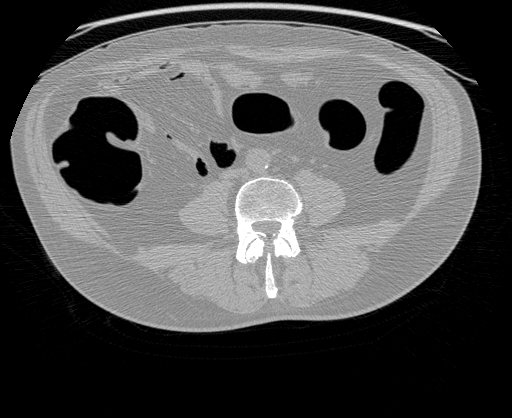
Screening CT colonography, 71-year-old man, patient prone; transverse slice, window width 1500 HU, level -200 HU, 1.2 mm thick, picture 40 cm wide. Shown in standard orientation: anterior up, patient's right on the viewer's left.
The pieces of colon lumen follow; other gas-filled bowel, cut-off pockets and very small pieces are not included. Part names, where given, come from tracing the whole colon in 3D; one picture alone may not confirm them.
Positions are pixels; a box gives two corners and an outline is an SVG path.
Height: about 1 cm above the top of the iliac crests. 4 separate pieces of colon lumen.
1. Cecum near the ascending colon, on the patient's right: x1=53 y1=87 x2=141 y2=204; 4.4 cm wide; a trace of fluid.
2. Sigmoid colon, near the midline: x1=233 y1=94 x2=291 y2=132; 3.1 cm wide; filled with gas.
3. Sigmoid colon, on the patient's left: x1=319 y1=100 x2=365 y2=149; 2.8 cm wide; gas-filled, no fluid.
4. Descending colon, on the patient's left: x1=375 y1=82 x2=423 y2=173; 2.7 cm wide; filled with gas.
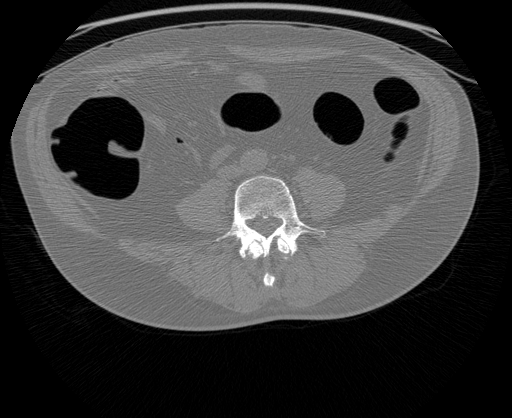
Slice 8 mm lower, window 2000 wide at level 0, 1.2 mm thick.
The open lumen of the colon shows in 5 places.
1. Cecum near the ascending colon, on the patient's right: x1=52 y1=85 x2=143 y2=198; 3.7 cm wide; fluid fills about 5%, untagged (30 HU), up to 11 mm deep, fluid at x1=90 y1=85 x2=119 y2=98.
2. Sigmoid colon, near the midline: x1=221 y1=93 x2=279 y2=130; 2.9 cm wide; filled with gas.
3. Sigmoid colon, on the patient's left: x1=314 y1=92 x2=363 y2=144; 3.1 cm wide; filled with gas.
4. Descending colon near the sigmoid colon, on the patient's left: x1=374 y1=78 x2=418 y2=113; 2.6 cm wide; no fluid.
5. Descending colon, on the patient's left: x1=393 y1=123 x2=406 y2=144; 0.9 cm wide; gas-filled, no fluid.
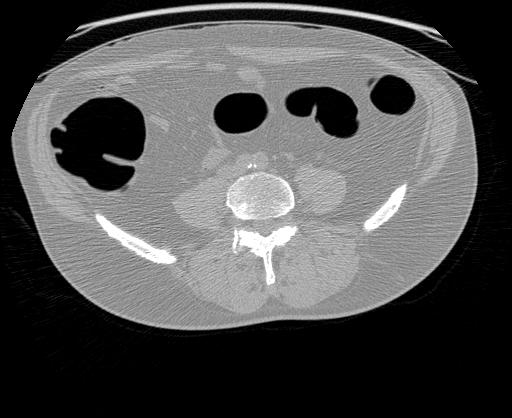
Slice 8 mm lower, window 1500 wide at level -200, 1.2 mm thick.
The open lumen of the colon shows in 4 places.
1. Cecum, on the patient's right: x1=51 y1=88 x2=144 y2=189; 4.5 cm wide; a trace of fluid.
2. Sigmoid colon, near the midline: x1=214 y1=93 x2=266 y2=132; 3.0 cm wide; gas-filled, no fluid.
3. Sigmoid colon, on the patient's left: outline M322 87L345 94L355 106L354 119L357 127L349 136L341 137L325 131L322 123L316 118L318 108L315 102L307 115H296L287 108V98L292 93L305 88Z; 3.0 cm wide; filled with gas.
4. Sigmoid-descending junction, on the patient's left: x1=371 y1=75 x2=414 y2=114; 2.8 cm wide; no fluid.